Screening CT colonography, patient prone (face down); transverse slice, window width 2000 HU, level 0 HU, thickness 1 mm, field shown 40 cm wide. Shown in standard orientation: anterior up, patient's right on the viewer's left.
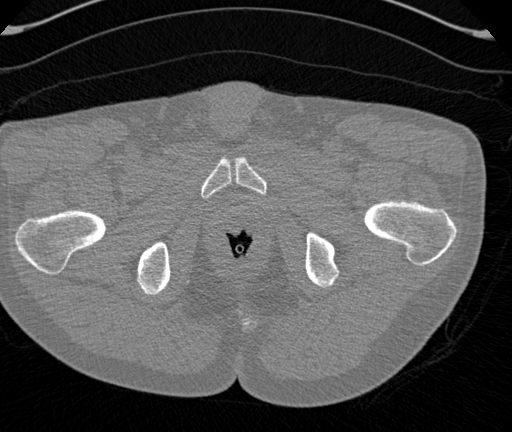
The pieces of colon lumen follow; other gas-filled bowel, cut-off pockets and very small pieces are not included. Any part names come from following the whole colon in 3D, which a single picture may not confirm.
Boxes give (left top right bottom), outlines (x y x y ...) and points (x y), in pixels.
The slice lies about 20 cm below the iliac crests. Colon lumen: one piece.
Rectum, near the midline, at outline (242 232 244 232 245 236 249 237 251 240 247 243 249 244 245 252 243 252 245 247 242 244 244 242 238 241 237 242 239 243 237 243 234 246 234 251 238 255 234 256 237 254 234 253 232 250 229 238 230 236 227 233 230 234 233 238 237 238): 0.6 cm wide, filled with gas.